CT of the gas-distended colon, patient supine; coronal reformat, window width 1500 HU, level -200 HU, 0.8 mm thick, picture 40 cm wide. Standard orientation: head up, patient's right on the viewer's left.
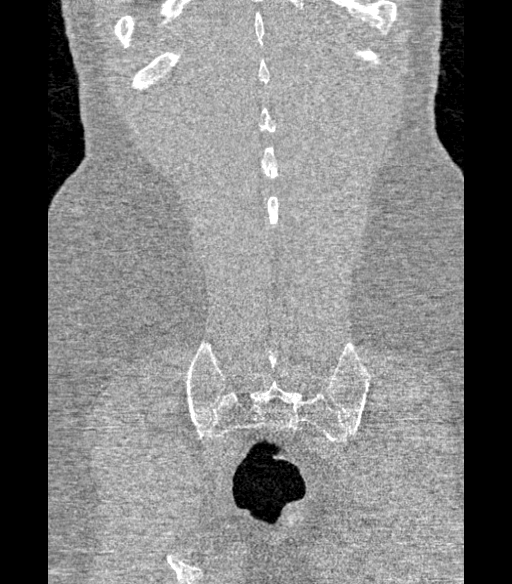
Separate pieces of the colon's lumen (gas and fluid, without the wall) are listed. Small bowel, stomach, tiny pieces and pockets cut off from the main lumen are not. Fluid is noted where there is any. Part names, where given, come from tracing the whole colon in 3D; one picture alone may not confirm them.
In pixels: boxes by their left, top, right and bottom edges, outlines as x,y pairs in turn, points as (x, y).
Colon lumen: one piece.
1. Colon, near the midline: outline (265,441,278,450,270,455,271,458,275,462,286,461,285,464,292,464,293,469,295,466,304,486,302,497,283,503,273,523,237,505,233,493,233,478,238,466,245,466,243,460,247,454,251,453,255,445); 4.2 cm wide.